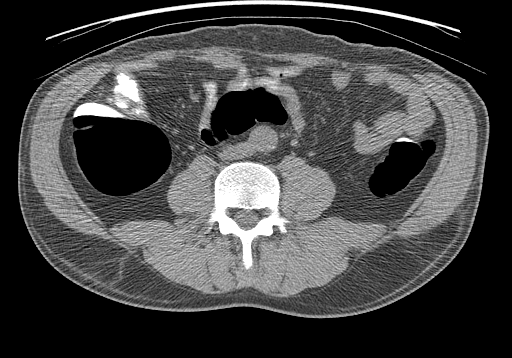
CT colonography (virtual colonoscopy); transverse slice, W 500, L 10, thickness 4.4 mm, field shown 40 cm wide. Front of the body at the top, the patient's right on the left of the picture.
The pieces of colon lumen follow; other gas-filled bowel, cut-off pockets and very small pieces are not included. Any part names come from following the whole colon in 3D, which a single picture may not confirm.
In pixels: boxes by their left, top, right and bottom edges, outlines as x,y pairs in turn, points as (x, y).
The fluid lies against the anterior wall of the bowel, so the patient is prone (face down).
The slice lies at the iliac crests. The open lumen of the colon shows in 3 places.
| Part | Side | Place | Width | Content |
| --- | --- | --- | --- | --- |
| ascending colon | on the patient's right | (l=74, t=103, r=169, b=194) | 5.6 cm | about 10% fluid, tagged bright, near 660 HU, up to 15 mm deep, fluid at (l=75, t=103, r=141, b=121) |
| sigmoid colon | near the midline | outline (258,89,262,89,277,100,285,112,284,121,277,123,254,116,254,123,244,130,232,133,223,126,224,135,218,135,214,114,222,98,232,92,249,90,253,92) | 2.9 cm | gas only |
| descending colon near the sigmoid colon | on the patient's left | outline (401,138,409,139,412,144,417,146,424,157,423,165,400,188,390,193,381,188,382,194,377,194,372,190,372,180,375,178,379,166,390,156,392,146) | 2.5 cm | under 5% fluid, contrast-tagged, about 490 HU, up to 5 mm deep, fluid at (l=397, t=138, r=411, b=143) |